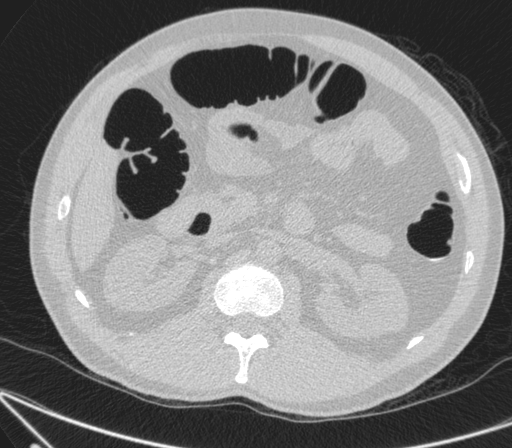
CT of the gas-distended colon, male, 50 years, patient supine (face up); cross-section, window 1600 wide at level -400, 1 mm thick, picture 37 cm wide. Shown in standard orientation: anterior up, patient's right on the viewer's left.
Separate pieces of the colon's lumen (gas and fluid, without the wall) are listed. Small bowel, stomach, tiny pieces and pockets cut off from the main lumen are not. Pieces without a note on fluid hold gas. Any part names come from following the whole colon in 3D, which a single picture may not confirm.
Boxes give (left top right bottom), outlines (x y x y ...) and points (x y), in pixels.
Level: about 11 cm above the iliac crests. 6 separate pieces of colon lumen.
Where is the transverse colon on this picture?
Across the midline, (171 45 294 107), 4.0 cm wide; on the patient's left, (297 56 307 82), 0.7 cm wide; on the patient's left, (310 62 330 88), 0.6 cm wide; on the patient's left, (318 64 364 118), 2.6 cm wide.
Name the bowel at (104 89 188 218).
Hepatic flexure running into the ascending colon, 3.5 cm wide.
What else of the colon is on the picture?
Descending colon, on the patient's left, (408 204 452 256), 2.5 cm wide.